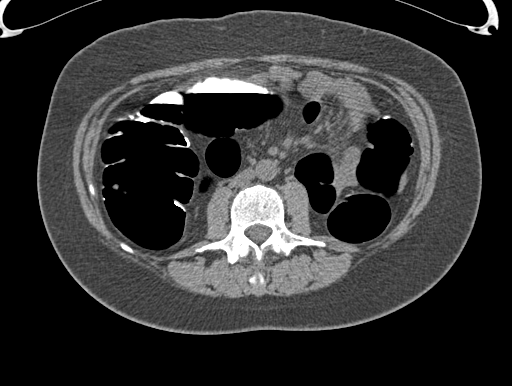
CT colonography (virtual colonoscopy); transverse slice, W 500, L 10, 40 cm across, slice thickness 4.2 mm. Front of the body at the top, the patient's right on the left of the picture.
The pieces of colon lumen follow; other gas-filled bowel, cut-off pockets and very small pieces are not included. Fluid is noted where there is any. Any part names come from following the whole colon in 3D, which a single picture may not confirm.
Pixels: a box is [left, top, right, bottom], an outline [x, y, x, y, ...], a point [x, y].
Patient prone: fluid settles along the front wall.
Level: about 6 cm above the iliac crests. The open lumen of the colon shows in 5 places.
1. Stretch from the ascending colon to the cecum, on the patient's right: [103, 122, 197, 248]; 4.4 cm wide; gas, with bright residue at its wall.
2. Cecum, on the patient's right: outline [166, 92, 176, 92, 180, 97, 180, 102, 176, 108, 179, 120, 178, 123, 168, 119, 152, 117, 143, 113, 149, 106, 157, 105, 157, 103, 152, 103, 152, 101, 161, 94, 165, 94]; 1.9 cm wide; 40% of it is fluid, tagged bright, near 940 HU, up to 11 mm deep, fluid at [152, 92, 180, 105].
3. Transverse colon, near the midline: [186, 79, 277, 135]; 4.3 cm wide; 25% of it is fluid, contrast-tagged, about 740 HU, up to 13 mm deep, fluid at [187, 79, 269, 95].
4. Descending colon, on the patient's left: [328, 195, 389, 241]; 3.3 cm wide.
5. Transverse colon, on the patient's left: [358, 120, 411, 191]; 3.0 cm wide.